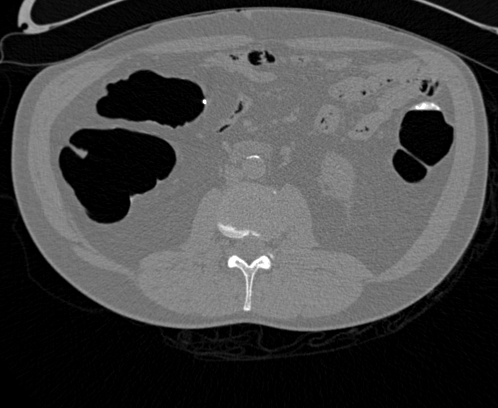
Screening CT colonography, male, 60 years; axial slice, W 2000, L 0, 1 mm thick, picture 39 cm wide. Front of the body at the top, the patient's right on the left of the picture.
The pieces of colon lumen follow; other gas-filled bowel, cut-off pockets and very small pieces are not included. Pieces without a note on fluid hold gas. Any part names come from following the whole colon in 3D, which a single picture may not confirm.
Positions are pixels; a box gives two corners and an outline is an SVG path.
Patient prone (face down): fluid settles along the front wall.
Level: about 5 cm above the top of the iliac crests. Colon lumen: 4 pieces.
Ascending colon near the cecum, on the patient's right, at x1=60 y1=129 x2=175 y2=222: 5.2 cm wide. Transverse colon, on the patient's right, at x1=97 y1=71 x2=203 y2=127: 3.7 cm wide. Descending colon, on the patient's left, at outline M398 150L403 151L423 166L425 169V174L423 177L416 181H408L397 171L393 163V158Z: 1.7 cm wide. Descending colon, on the patient's left, at x1=400 y1=102 x2=452 y2=164: 3.6 cm wide, 10% of it is fluid, tagged bright, near 690 HU, up to 8 mm deep, fluid at x1=410 y1=102 x2=440 y2=111.